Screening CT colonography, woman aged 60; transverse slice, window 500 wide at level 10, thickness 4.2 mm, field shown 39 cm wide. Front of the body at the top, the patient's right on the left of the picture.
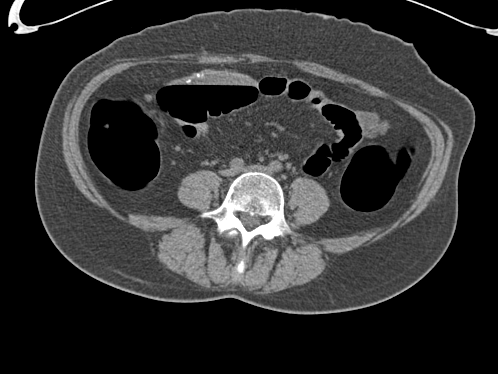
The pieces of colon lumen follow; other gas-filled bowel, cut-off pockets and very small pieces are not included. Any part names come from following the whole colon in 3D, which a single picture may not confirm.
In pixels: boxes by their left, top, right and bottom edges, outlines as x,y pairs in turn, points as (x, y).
The fluid lies against the front wall of the bowel, so the patient is prone (face down).
The slice lies about 1 cm above the iliac crests. 3 separate pieces of colon lumen.
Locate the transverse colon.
On the patient's right, (l=158, t=70, r=257, b=121), 3.2 cm wide, about 30% fluid, untagged (50 HU), up to 13 mm deep, fluid at (l=170, t=70, r=250, b=86).
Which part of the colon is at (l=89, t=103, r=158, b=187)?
Cecum near the ascending colon, 4.5 cm wide, no fluid.
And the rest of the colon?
Descending colon near the sigmoid colon, on the patient's left, (l=341, t=147, r=396, b=210), 3.8 cm wide, gas only.
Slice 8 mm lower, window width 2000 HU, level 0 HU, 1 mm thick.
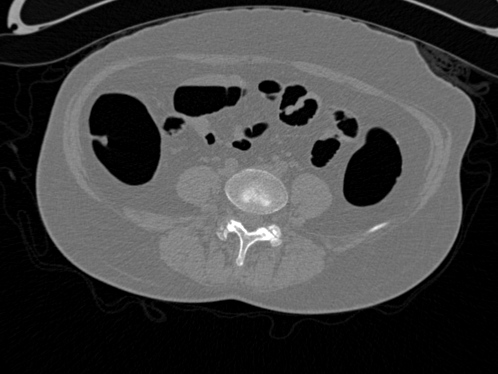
The open lumen of the colon shows in 3 places.
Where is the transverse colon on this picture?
On the patient's right, (l=174, t=75, r=240, b=115), 2.9 cm wide, fluid fills about 25%, not tagged, about 30 HU, up to 10 mm deep, fluid at (l=182, t=75, r=240, b=87).
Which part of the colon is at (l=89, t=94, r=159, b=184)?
Cecum near the ascending colon, 4.2 cm wide, filled with gas.
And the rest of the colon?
Descending colon near the sigmoid colon, on the patient's left, (l=344, t=128, r=401, b=205), 3.9 cm wide, gas only.
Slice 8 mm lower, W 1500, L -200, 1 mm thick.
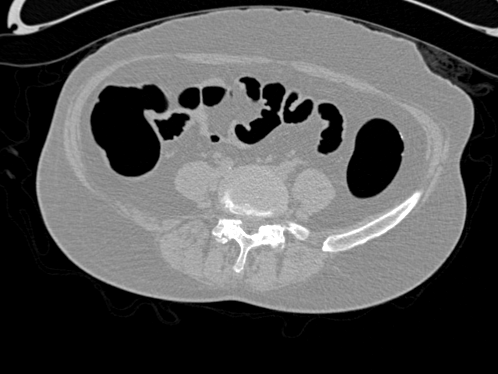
Colon lumen: 4 pieces.
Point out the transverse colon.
On the patient's right, (l=179, t=88, r=199, b=108), 1.4 cm wide, filled with gas; on the patient's right, (l=203, t=87, r=224, b=105), 1.4 cm wide, filled with gas.
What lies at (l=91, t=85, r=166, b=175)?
Cecum near the ascending colon, 4.1 cm wide, gas only.
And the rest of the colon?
Junction of the sigmoid and descending colon, on the patient's left, (l=347, t=119, r=403, b=197), 3.7 cm wide, gas only.